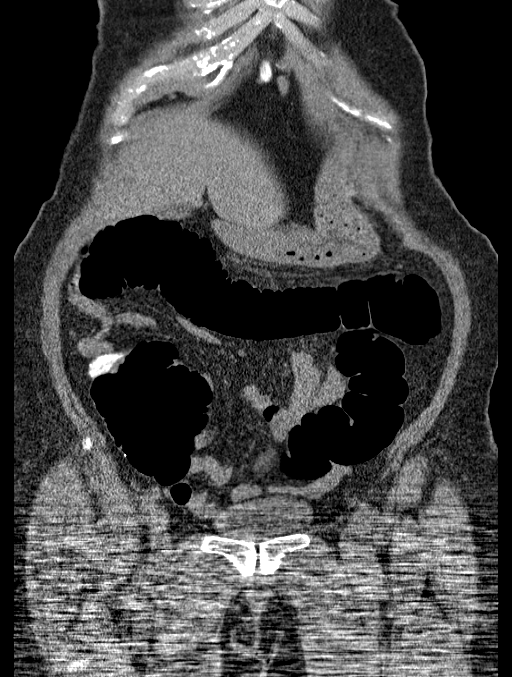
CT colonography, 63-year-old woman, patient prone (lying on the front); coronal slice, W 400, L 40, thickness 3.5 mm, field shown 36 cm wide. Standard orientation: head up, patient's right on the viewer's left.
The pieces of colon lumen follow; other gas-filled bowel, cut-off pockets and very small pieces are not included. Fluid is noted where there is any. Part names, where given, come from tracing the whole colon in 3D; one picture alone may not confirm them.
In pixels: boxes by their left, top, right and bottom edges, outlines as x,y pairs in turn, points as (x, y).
6 separate pieces of colon lumen.
1. Transverse colon, across the midline: outline (144,217,155,219,152,230,159,222,164,228,175,222,180,235,188,232,187,240,192,235,197,236,198,242,206,240,213,253,212,261,225,272,224,280,229,280,229,286,242,282,259,295,265,291,283,294,299,289,334,290,337,326,274,337,232,335,180,312,163,294,159,281,149,287,142,281,131,285,123,273,120,279,124,286,119,285,119,292,104,296,83,293,83,264,94,254,91,246,95,239,104,238,108,228,117,239,118,223); 4.1 cm wide.
2. Cecum-ascending junction, on the patient's right: outline (101,353,123,354,123,361,113,363,106,371,96,375,91,375,89,373,90,364); 1.2 cm wide; fluid-filled, almost no gas, tagged bright, near 330 HU.
3. Cecum near the ascending colon, on the patient's right: outline (151,344,173,348,175,355,162,367,165,371,181,366,188,373,197,373,210,392,205,410,198,414,205,416,205,421,192,435,188,466,179,479,170,483,159,482,154,472,143,472,132,463,124,450,125,443,122,440,118,445,108,417,100,412,92,395,99,383,97,379,117,375,134,350); 6.0 cm wide.
4. Sigmoid colon, on the patient's left: outline (353,332,364,332,372,344,384,339,399,350,403,362,399,377,406,386,402,402,396,404,402,411,400,424,386,445,361,461,341,463,327,457,329,466,322,472,304,474,294,468,292,471,291,465,295,465,290,435,302,427,306,415,317,416,323,408,335,407,347,418,348,427,353,428,355,418,343,406,344,397,350,392,370,396,369,392,350,388,351,380,363,374,361,370,347,374,337,365,337,357,342,353,341,339); 3.1 cm wide.
5. Transverse colon, on the patient's left: (l=339, t=282, r=367, b=326); 1.7 cm wide.
6. Transverse colon, on the patient's left: (l=368, t=277, r=439, b=343); 3.1 cm wide.